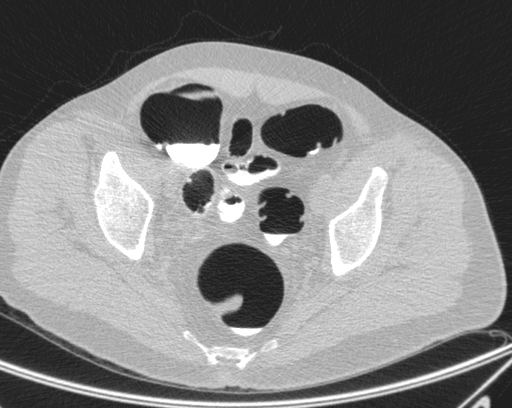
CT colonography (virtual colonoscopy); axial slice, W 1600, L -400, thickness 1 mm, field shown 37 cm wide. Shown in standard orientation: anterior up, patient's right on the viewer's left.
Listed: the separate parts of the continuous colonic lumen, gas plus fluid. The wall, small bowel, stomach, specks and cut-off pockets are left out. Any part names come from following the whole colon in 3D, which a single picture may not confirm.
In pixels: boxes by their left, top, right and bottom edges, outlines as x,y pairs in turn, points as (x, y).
The fluid lies against the back wall of the bowel, so the patient is supine.
Height: about 12 cm below the iliac crests. The open lumen of the colon shows in 4 places.
1. Loop of colon, on the patient's right: (l=141, t=84, r=221, b=168); 4.2 cm wide; fluid fills about 30%, tagged bright, near 2240 HU, up to 25 mm deep, fluid at (l=156, t=134, r=218, b=168).
2. Loop of colon, near the midline: (l=199, t=244, r=282, b=335); 3.4 cm wide; 5% of it is fluid, tagged (780 HU), up to 8 mm deep, fluid at (l=229, t=325, r=262, b=335).
3. Loop of colon, near the midline: (l=260, t=188, r=303, b=244); 2.3 cm wide; 15% of it is fluid, contrast-tagged, about 870 HU, fluid at (l=264, t=228, r=293, b=244).
4. Loop of colon, on the patient's left: (l=262, t=105, r=341, b=156); 3.0 cm wide; gas only.
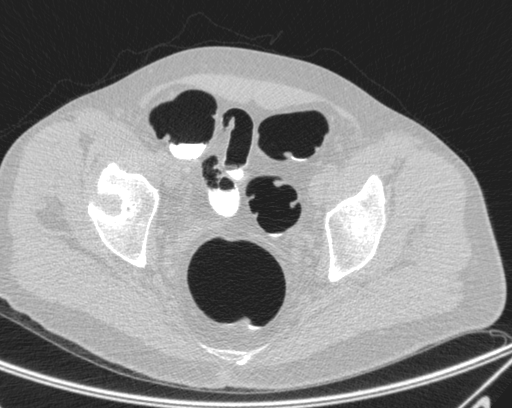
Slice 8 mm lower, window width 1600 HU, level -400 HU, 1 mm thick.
The open lumen of the colon shows in 4 places.
1. Loop of colon, on the patient's right: (l=150, t=91, r=215, b=158); 3.3 cm wide; fluid fills about 20%, tagged bright, near 1160 HU, up to 14 mm deep, fluid at (l=170, t=139, r=206, b=158).
2. Loop of colon, near the midline: (l=188, t=239, r=284, b=329); 5.5 cm wide; a little fluid, contrast-tagged, about 400 HU, up to 6 mm deep, fluid at (l=248, t=321, r=259, b=329).
3. Loop of colon, near the midline: outline (264,177,273,178,271,182,276,188,285,185,293,189,296,197,288,203,289,208,292,209,297,204,300,208,296,220,276,237,268,235,257,220,259,213,251,210,249,202,255,198,255,194,247,195,249,183,256,178); 2.3 cm wide; under 5% fluid, tagged bright, near 320 HU, up to 5 mm deep, fluid at (l=268, t=231, r=282, b=237).
4. Loop of colon, near the midline: (l=259, t=111, r=327, b=159); 2.9 cm wide; gas only.
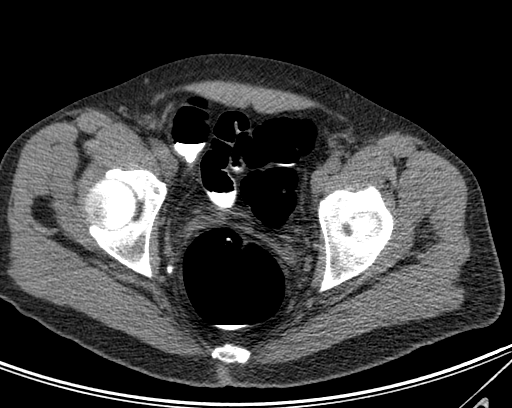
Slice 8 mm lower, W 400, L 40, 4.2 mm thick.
Colon lumen: 4 pieces.
1. Loop of colon, on the patient's right: (l=175, t=108, r=205, b=162); 2.1 cm wide; 30% of it is fluid, tagged (1040 HU), up to 16 mm deep, fluid at (l=175, t=140, r=203, b=162).
2. Loop of colon, near the midline: (l=184, t=231, r=282, b=328); 5.5 cm wide; a little fluid, contrast-tagged, about 450 HU, up to 4 mm deep, fluid at (l=213, t=323, r=250, b=328).
3. Loop of colon, near the midline: (l=241, t=169, r=295, b=224); 2.4 cm wide; gas only.
4. Loop of colon, near the midline: (l=245, t=119, r=311, b=165); 2.7 cm wide; gas only.